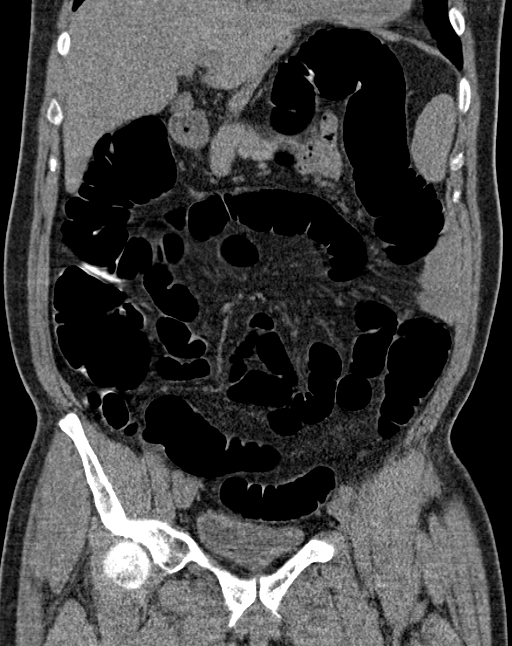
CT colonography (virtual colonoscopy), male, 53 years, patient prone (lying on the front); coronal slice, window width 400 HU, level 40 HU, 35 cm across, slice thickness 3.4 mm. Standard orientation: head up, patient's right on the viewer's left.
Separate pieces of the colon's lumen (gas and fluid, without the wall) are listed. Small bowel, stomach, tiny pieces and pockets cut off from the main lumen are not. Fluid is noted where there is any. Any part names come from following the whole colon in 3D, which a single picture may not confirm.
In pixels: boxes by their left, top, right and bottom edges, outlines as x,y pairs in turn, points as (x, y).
13 separate pieces of colon lumen.
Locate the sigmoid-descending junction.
On the patient's left, (l=381, t=419, r=395, b=432), 0.7 cm wide; on the patient's left, outline (412,322,439,325,446,332,449,344,443,364,423,395,406,393,416,402,406,404,411,412,401,423,385,416,383,406,389,389,390,350,395,343,409,340,409,332,402,329), 3.3 cm wide.
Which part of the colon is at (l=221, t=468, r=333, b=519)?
Sigmoid colon, 2.2 cm wide.
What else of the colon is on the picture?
Cecum, on the patient's right, outline (72,267,117,290,121,297,105,308,103,315,116,314,125,319,142,337,147,356,139,371,143,372,142,377,126,389,119,388,123,381,111,385,96,383,88,364,74,366,62,349,58,329,65,327,67,321,56,320,63,311,55,306,56,287), 4.0 cm wide.
Transverse colon running into the right colic (hepatic) flexure, on the patient's right, outline (148,117,162,125,174,167,173,183,153,197,143,194,144,201,126,197,129,206,109,203,109,208,125,211,126,217,117,224,99,223,89,235,95,238,107,228,122,228,126,237,110,262,86,259,65,231,67,222,76,221,69,216,67,206,74,199,91,203,90,198,80,193,83,185,92,190,98,187,85,179,90,166,99,164,96,159,104,159,113,169,115,164,110,157,117,157,116,133), 3.9 cm wide.
Right colic (hepatic) flexure, on the patient's right, (l=96, t=136, r=108, b=152), 0.6 cm wide.
Transverse colon, on the patient's right, (l=119, t=240, r=148, b=275), 1.3 cm wide.
Sigmoid colon, on the patient's right, outline (165,397,183,401,191,415,198,415,218,434,224,440,222,452,225,455,233,445,239,444,270,453,270,464,239,465,209,475,193,473,178,465,167,452,167,444,150,440,145,433,148,408), 3.3 cm wide, a trace of fluid.
Transverse colon, on the patient's right, (l=166, t=240, r=178, b=254), 0.8 cm wide.
Transverse colon, near the midline, (l=226, t=239, r=253, b=261), 1.5 cm wide.
Transverse colon near the left colic (splenic) flexure, on the patient's left, (l=273, t=64, r=313, b=109), 2.2 cm wide.
Transverse colon, near the midline, outline (278,109,288,112,292,116,298,118,301,122,299,124,293,125,292,127,291,125,288,128,282,127,275,117,276,111), 0.9 cm wide.
Descending colon running into the left colic (splenic) flexure, on the patient's left, outline (340,30,370,35,396,61,403,82,405,169,423,181,422,191,430,186,434,197,426,203,437,201,440,207,432,214,440,215,441,225,435,233,427,234,433,239,430,245,406,259,393,254,393,249,403,247,401,244,384,239,376,230,377,222,386,214,371,213,357,192,356,167,345,141,345,119,350,99,363,88,362,81,358,77,353,89,343,96,328,97,316,82,316,70,300,55,316,34,327,36,332,32,336,39), 4.1 cm wide.